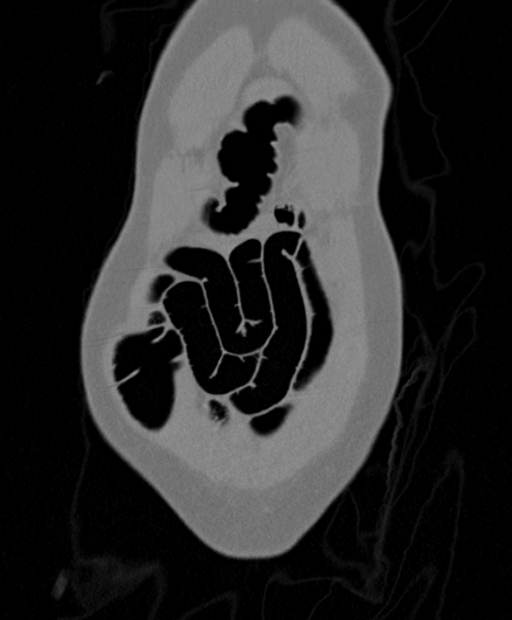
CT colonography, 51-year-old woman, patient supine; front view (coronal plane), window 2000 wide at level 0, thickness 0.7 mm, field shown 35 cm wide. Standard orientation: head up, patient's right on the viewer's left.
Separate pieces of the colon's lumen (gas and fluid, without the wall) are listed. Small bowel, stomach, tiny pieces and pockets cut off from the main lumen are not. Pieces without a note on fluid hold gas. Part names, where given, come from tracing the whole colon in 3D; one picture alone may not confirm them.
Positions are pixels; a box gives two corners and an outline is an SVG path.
2 separate pieces of colon lumen.
Cecum, on the patient's right, at x1=114 y1=328 x2=181 y2=427: 3.2 cm wide. Transverse colon, near the midline, at outline M281 98L291 99L296 107L291 122L286 119L272 126L275 139L269 144L275 169L265 173L270 181L268 190L258 195L257 212L245 227L236 233L218 231L209 224L207 207L216 201L214 211L221 212L227 205L226 192L240 184L222 171L218 156L223 139L234 131H248L245 115L252 106L260 102L272 105Z: 3.4 cm wide.